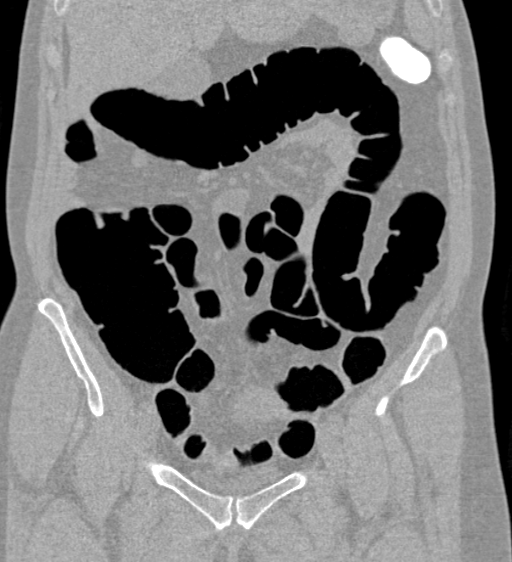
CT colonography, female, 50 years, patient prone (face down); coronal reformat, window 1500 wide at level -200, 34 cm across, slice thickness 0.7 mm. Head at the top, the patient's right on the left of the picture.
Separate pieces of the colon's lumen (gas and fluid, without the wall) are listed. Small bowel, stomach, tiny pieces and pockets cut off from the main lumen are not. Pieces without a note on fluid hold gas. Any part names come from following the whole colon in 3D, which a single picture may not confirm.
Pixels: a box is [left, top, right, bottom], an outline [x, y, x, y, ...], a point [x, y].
Colon lumen: 6 pieces.
Cecum near the ascending colon, on the patient's right, at outline [81, 208, 91, 212, 99, 230, 106, 224, 103, 214, 119, 213, 122, 220, 128, 221, 131, 210, 145, 208, 152, 224, 167, 237, 163, 245, 148, 245, 161, 254, 152, 263, 162, 263, 174, 282, 172, 289, 178, 298, 167, 312, 179, 310, 194, 339, 177, 361, 169, 380, 151, 382, 123, 368, 99, 334, 105, 325, 95, 323, 78, 292, 65, 278, 58, 259, 56, 226, 62, 215]: 5.4 cm wide. Transverse colon near the right colic (hepatic) flexure, across the midline, at outline [300, 47, 312, 47, 316, 54, 337, 47, 353, 51, 358, 65, 371, 68, 395, 96, 400, 149, 374, 191, 346, 186, 361, 180, 350, 175, 352, 162, 371, 158, 359, 152, 361, 141, 390, 134, 355, 129, 351, 120, 359, 110, 348, 116, 338, 107, 315, 110, 292, 127, 284, 122, 284, 130, 268, 143, 260, 139, 256, 150, 244, 144, 244, 160, 218, 161, 214, 168, 156, 155, 104, 126, 91, 111, 106, 92, 128, 89, 204, 107, 203, 94, 220, 83, 229, 101, 232, 78, 249, 71, 257, 85, 255, 66, 265, 67, 271, 55]: 4.3 cm wide. Sigmoid colon, on the patient's left, at [279, 365, 343, 410]: 2.6 cm wide. Transverse colon, on the patient's left, at outline [338, 191, 369, 201, 355, 268, 339, 276, 343, 281, 354, 277, 359, 281, 366, 314, 372, 306, 369, 282, 383, 255, 389, 252, 389, 237, 401, 233, 390, 228, 390, 219, 404, 199, 414, 193, 427, 193, 444, 210, 435, 243, 437, 263, 422, 272, 421, 284, 413, 286, 413, 298, 403, 302, 392, 318, 375, 329, 352, 330, 327, 315, 313, 279, 317, 229, 329, 199]: 3.0 cm wide. Sigmoid-descending junction, on the patient's left, at [343, 337, 384, 383]: 2.3 cm wide. Splenic flexure, on the patient's left, at outline [390, 38, 405, 40, 413, 49, 419, 51, 427, 58, 430, 68, 423, 82, 407, 82, 406, 79, 397, 76, 393, 69, 387, 65, 380, 47, 383, 41]: 2.1 cm wide, fluid-filled, almost no gas, tagged (970 HU).